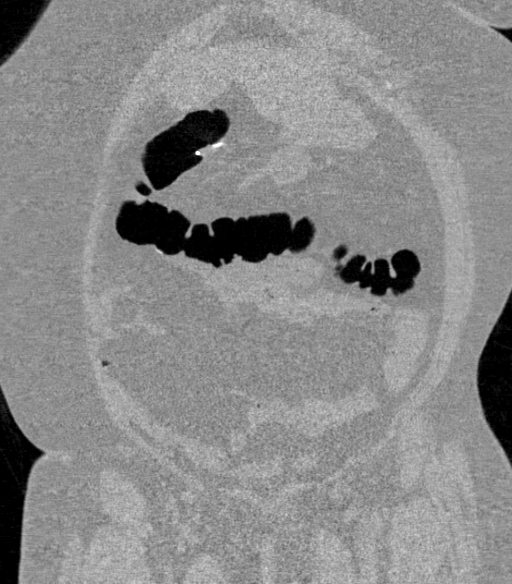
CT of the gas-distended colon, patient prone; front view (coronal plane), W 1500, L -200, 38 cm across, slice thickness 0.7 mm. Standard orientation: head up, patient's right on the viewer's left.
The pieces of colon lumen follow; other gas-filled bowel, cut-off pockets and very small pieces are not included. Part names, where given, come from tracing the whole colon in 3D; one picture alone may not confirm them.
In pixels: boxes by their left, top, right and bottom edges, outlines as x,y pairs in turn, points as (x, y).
4 separate pieces of colon lumen.
Transverse colon, on the patient's right, at outline (131,202,137,206,156,203,166,208,168,214,177,211,189,223,183,234,185,239,191,237,198,224,204,224,213,236,212,223,216,220,228,218,235,222,276,214,288,217,291,231,306,219,312,234,300,249,291,250,290,245,277,254,270,251,255,262,233,253,229,262,220,257,216,266,187,255,183,249,166,253,155,243,123,238,117,229,117,219,123,206): 2.9 cm wide, filled with gas. Transverse colon, on the patient's right, at (l=137, t=184, r=149, b=194): 0.7 cm wide, filled with gas. Transverse colon, on the patient's right, at outline (217,110,226,119,226,130,219,136,215,135,217,138,211,143,221,144,212,147,207,143,195,149,191,154,200,159,181,171,171,182,156,189,145,170,148,144,190,113,207,111,214,114): 3.1 cm wide, under 5% fluid, tagged bright, near 580 HU, fluid at (l=208, t=142, r=221, b=147). Transverse colon, on the patient's left, at outline (404,250,415,256,418,270,411,278,410,287,402,291,395,291,389,286,383,293,378,294,372,292,373,288,370,284,361,287,359,280,346,281,341,276,341,271,351,259,362,256,364,260,359,267,361,272,369,263,369,272,372,276,374,275,375,261,382,259,386,261,388,276,395,279,398,273,392,264,392,258,396,253): 1.7 cm wide, gas-filled, no fluid.